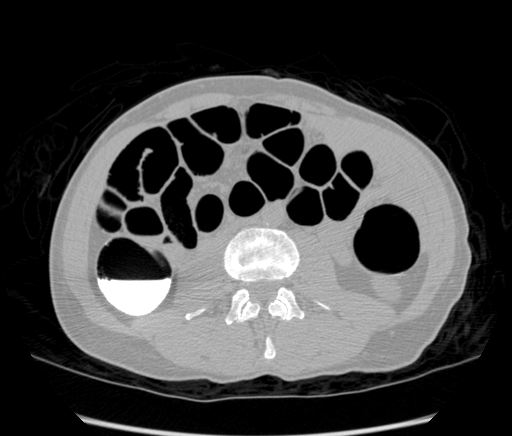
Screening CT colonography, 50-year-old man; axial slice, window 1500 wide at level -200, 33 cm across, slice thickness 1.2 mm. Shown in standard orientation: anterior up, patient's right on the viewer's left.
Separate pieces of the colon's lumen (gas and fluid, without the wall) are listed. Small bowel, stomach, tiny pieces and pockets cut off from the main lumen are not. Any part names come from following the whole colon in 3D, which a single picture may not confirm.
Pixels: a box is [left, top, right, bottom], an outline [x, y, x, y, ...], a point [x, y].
Patient supine (face up): fluid settles along the back wall.
The slice lies about 5 cm above the iliac crests. 2 separate pieces of colon lumen.
1. Ascending colon, on the patient's right: [97, 238, 170, 315]; 3.9 cm wide; about 55% fluid, tagged bright, near 1330 HU, up to 30 mm deep, fluid at [98, 270, 169, 315].
2. Descending colon, on the patient's left: [354, 205, 418, 272]; 3.9 cm wide; gas-filled, no fluid.